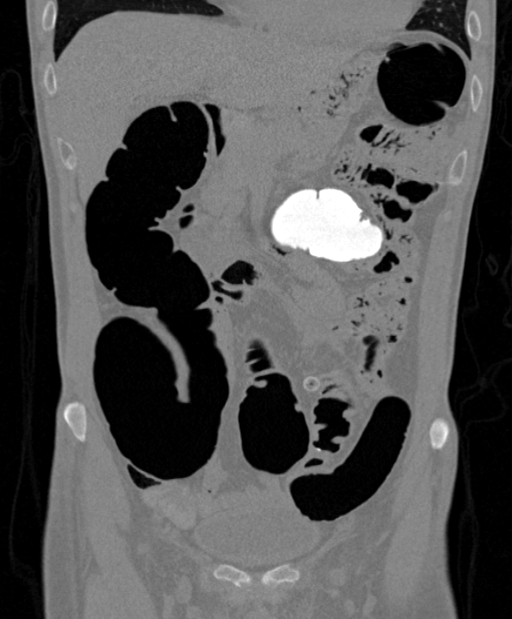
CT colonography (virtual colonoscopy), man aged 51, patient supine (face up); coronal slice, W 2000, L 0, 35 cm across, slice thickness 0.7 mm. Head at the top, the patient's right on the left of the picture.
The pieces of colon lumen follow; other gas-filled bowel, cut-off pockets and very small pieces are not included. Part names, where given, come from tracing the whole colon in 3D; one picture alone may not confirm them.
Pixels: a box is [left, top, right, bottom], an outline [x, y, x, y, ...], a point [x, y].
The open lumen of the colon shows in 8 places.
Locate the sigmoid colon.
Near the midline, [239, 374, 308, 472], 4.5 cm wide, gas only; near the midline, [248, 349, 269, 370], 0.7 cm wide, gas only; on the patient's left, outline [387, 397, 401, 399, 407, 405, 409, 418, 401, 447, 383, 481, 364, 501, 333, 519, 305, 515, 291, 492, 294, 480, 332, 475, 356, 447, 376, 406], 3.0 cm wide, gas only; on the patient's left, [299, 319, 327, 329], 0.8 cm wide, filled with fluid, untagged (30 HU); on the patient's left, [314, 398, 348, 451], 1.7 cm wide, no fluid.
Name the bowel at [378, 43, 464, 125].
Splenic flexure, 4.0 cm wide, gas-filled, no fluid.
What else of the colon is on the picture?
Stretch from the right colic (hepatic) flexure to the cecum, on the patient's right, outline [175, 102, 190, 102, 202, 113, 205, 160, 195, 182, 176, 185, 178, 200, 147, 229, 167, 234, 171, 252, 182, 251, 204, 278, 208, 295, 194, 309, 210, 312, 206, 329, 223, 359, 227, 397, 206, 462, 187, 476, 161, 478, 125, 456, 112, 434, 95, 385, 98, 337, 121, 317, 148, 329, 169, 352, 180, 403, 190, 402, 190, 365, 156, 307, 125, 303, 116, 287, 101, 281, 88, 252, 86, 210, 94, 189, 109, 180, 112, 155, 128, 149, 123, 141, 132, 123, 157, 107, 166, 107, 176, 122], 5.5 cm wide, filled with gas.
Transverse colon, on the patient's left, [272, 189, 382, 260], 4.3 cm wide, filled with fluid, tagged bright, near 1020 HU.